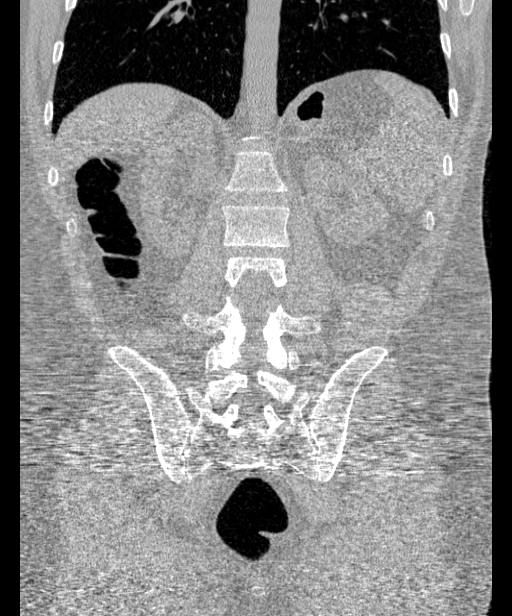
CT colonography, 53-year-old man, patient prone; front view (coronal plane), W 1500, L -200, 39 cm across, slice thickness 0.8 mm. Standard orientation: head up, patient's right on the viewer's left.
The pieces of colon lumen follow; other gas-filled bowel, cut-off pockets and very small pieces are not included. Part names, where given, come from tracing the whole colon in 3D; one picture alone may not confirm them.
Boxes give (left top right bottom), outlines (x y x y ...) and points (x y), in pixels.
The open lumen of the colon shows in 3 places.
| Part | Side | Place | Width | Content |
| --- | --- | --- | --- | --- |
| colon | on the patient's right | outline (97 158 107 170 111 168 104 158 120 168 120 171 113 170 118 179 110 191 118 197 135 230 131 237 139 241 137 254 106 251 96 240 106 235 96 230 94 232 88 219 98 211 93 207 84 207 79 201 77 189 80 187 76 174 91 159) | 2.6 cm | no fluid |
| colon | on the patient's right | (103 256 137 277) | 1.4 cm | gas only |
| colon | near the midline | outline (246 478 259 478 266 483 279 498 287 518 286 526 281 531 257 532 268 540 268 546 253 559 226 543 217 530 219 513) | 3.8 cm | no fluid |